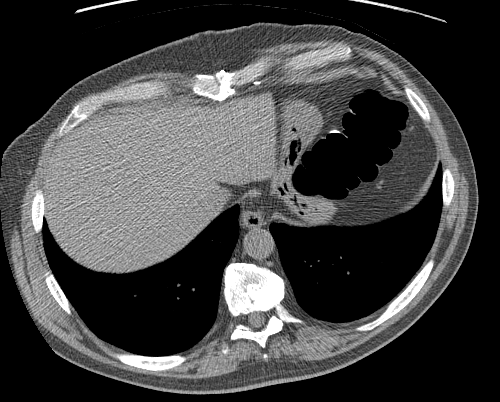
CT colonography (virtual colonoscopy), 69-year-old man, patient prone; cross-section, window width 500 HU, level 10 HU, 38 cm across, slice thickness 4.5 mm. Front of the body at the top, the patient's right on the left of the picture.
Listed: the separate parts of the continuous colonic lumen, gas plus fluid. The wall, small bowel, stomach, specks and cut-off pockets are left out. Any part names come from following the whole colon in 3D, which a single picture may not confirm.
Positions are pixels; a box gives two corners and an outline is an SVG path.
Level: about 20 cm above the iliac crests. Colon lumen: one piece.
| Part | Side | Place | Width | Content |
| --- | --- | --- | --- | --- |
| descending colon running into the left colic (splenic) flexure | on the patient's left | outline M359 95L405 107L404 126L394 127L399 133L398 142L392 147L385 146L390 156L381 163L373 162V178L362 179L356 174L358 182L351 188L346 185L342 197L301 191L294 178L299 167L309 170L303 155L312 152L328 135L350 139L344 132L347 129L343 121L347 114L358 115L350 103Z | 3.8 cm | filled with gas |